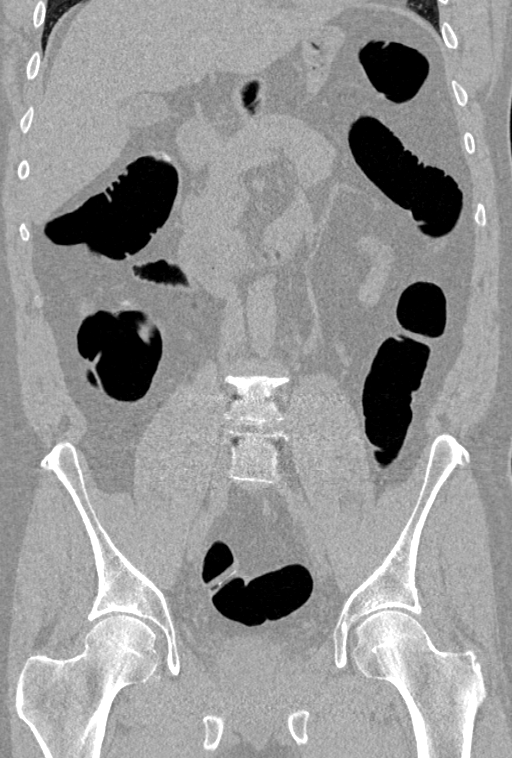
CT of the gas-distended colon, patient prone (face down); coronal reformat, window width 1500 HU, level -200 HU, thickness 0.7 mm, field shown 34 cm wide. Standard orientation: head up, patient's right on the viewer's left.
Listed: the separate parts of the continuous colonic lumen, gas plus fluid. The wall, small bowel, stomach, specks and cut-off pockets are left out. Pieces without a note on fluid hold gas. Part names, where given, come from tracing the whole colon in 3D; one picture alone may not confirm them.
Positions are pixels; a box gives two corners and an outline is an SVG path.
Colon lumen: 8 pieces.
1. Transverse colon running into the right colic (hepatic) flexure, on the patient's right: outline M141 157L170 165L177 178L167 217L154 232L148 233L150 237L143 247L132 254L125 251L122 258H113L92 250L85 242L52 241L45 232L48 223L76 211L93 196L103 193L111 202L106 189L112 192L113 182L119 184V176H126L128 165Z; 3.9 cm wide.
2. Cecum-ascending junction, on the patient's right: x1=78 y1=311 x2=161 y2=400; 3.7 cm wide.
3. Sigmoid colon, on the patient's right: outline M215 543L227 546L232 557V562L219 574L212 577L206 582L203 577L205 558L207 553Z; 1.6 cm wide.
4. Sigmoid colon near the rectum, near the midline: x1=213 y1=565 x2=311 y2=625; 3.0 cm wide.
5. Descending colon, on the patient's left: outline M367 117L376 119L391 132L402 150L417 158L418 165L442 170L444 177L449 176L456 183L461 205L450 230L439 236L424 232L420 226L427 223L415 219L410 208L388 197L361 168L352 153L349 134L357 120Z; 3.2 cm wide.
6. Left colic (splenic) flexure, on the patient's left: x1=360 y1=42 x2=428 y2=101; 3.5 cm wide.
7. Descending colon near the sigmoid colon, on the patient's left: outline M402 337L425 345L428 355L419 385L409 394L411 417L402 443L396 455L384 464L375 455L384 450L372 443L366 432L363 394L382 344L389 338L403 342Z; 3.3 cm wide.
8. Descending colon, on the patient's left: x1=397 y1=282 x2=445 y2=336; 3.1 cm wide.